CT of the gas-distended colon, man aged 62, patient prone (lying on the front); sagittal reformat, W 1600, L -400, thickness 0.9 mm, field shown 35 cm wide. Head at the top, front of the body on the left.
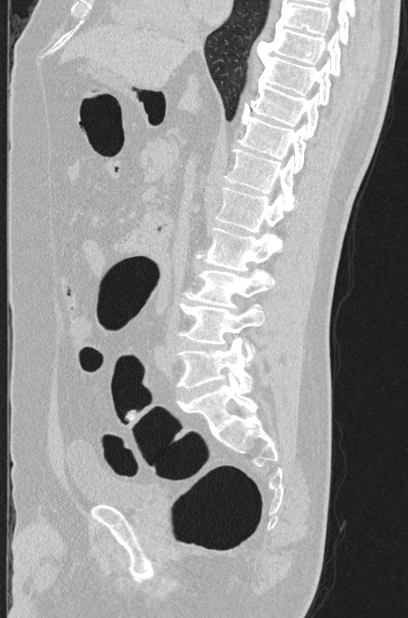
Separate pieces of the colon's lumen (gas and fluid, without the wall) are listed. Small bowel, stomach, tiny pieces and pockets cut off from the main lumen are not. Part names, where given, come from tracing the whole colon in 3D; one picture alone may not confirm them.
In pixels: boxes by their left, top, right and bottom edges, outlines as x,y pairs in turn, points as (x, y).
The plane lies in the midline. The open lumen of the colon shows in 7 places.
| Part | Place | Width | Content |
| --- | --- | --- | --- |
| loop of colon | (l=80, t=94, r=123, b=155) | 3.4 cm | no fluid |
| loop of colon | (l=80, t=347, r=102, b=370) | 1.8 cm | no fluid |
| loop of colon | (l=97, t=257, r=158, b=329) | 4.1 cm | gas only |
| loop of colon | outline (108,435,120,438,122,441,122,446,125,449,130,450,137,466,133,475,128,476,117,473,107,461,104,453,103,437) | 2.0 cm | gas-filled, no fluid |
| loop of colon | outline (122,356,133,356,141,364,143,374,140,383,151,396,149,403,141,409,129,409,124,413,123,419,126,423,122,422,117,413,112,393,115,367) | 2.7 cm | no fluid |
| loop of colon | outline (155,407,166,410,180,424,170,445,191,432,204,442,206,460,190,476,177,479,160,476,156,463,150,464,143,456,133,428) | 3.2 cm | gas-filled, no fluid |
| rectum | (l=172, t=466, r=261, b=549) | 6.3 cm | no fluid |